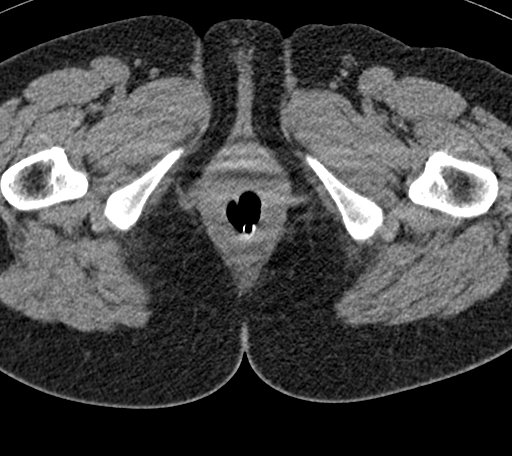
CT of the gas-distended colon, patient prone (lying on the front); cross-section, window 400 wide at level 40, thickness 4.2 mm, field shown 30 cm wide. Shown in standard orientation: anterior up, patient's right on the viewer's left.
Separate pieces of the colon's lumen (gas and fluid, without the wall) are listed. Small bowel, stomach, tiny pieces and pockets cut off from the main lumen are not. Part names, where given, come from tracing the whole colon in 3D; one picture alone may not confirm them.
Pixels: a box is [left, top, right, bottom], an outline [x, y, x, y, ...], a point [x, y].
The slice lies about 19 cm below the top of the iliac crests. One piece of colon lumen.
1. Rectum: outline [251, 196, 256, 198, 259, 203, 258, 215, 257, 218, 254, 220, 250, 218, 245, 218, 240, 229, 230, 219, 229, 209, 232, 205, 234, 205, 235, 208, 238, 209, 240, 207, 241, 199, 243, 197]; 1.1 cm wide; gas-filled, no fluid.
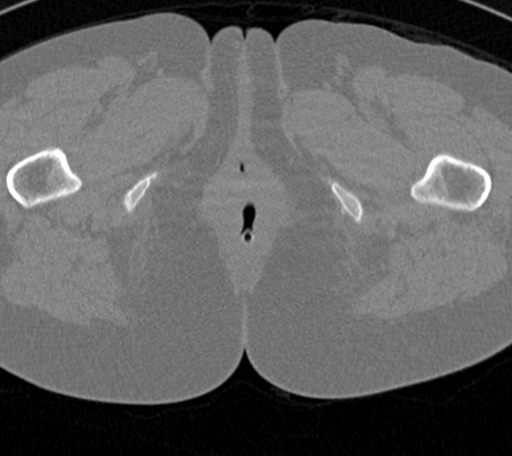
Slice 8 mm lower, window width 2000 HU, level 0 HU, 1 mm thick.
The open lumen of the colon shows in one place.
1. Rectum: [243, 206, 254, 230]; 0.6 cm wide; filled with gas.